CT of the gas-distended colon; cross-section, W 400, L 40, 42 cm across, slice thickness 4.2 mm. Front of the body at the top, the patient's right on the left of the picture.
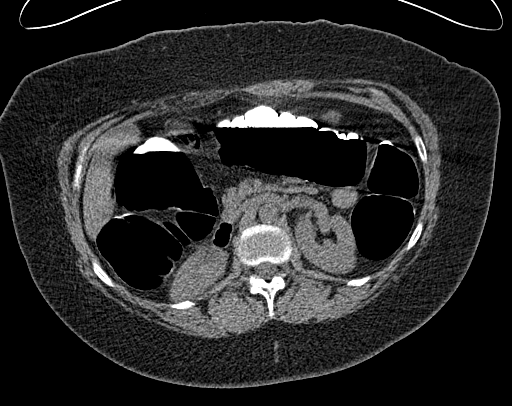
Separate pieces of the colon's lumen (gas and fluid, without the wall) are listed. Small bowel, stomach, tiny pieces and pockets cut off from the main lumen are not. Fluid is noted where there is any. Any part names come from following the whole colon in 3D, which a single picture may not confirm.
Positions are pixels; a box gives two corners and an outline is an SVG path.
Patient prone: fluid settles along the front wall.
Height: about 11 cm above the top of the iliac crests. The open lumen of the colon shows in 7 places.
1. Colon, on the patient's right: outline M131 216L156 225L180 246L176 257L160 249L170 267L165 272L147 274L158 281L148 288L126 281L102 253L97 241L112 220L118 219L130 226L133 221L128 217Z; 4.2 cm wide.
2. Colon, on the patient's right: outline M151 138L163 139L178 150L200 187L210 190L216 214L179 204L137 209L126 207L123 195L118 200L119 174L132 161L136 149Z; 5.1 cm wide; fluid fills about 10%, tagged bright, near 990 HU, up to 14 mm deep, fluid at x1=135 y1=138 x2=178 y2=154.
3. Colon, on the patient's right: x1=167 y1=224 x2=186 y2=242; 0.6 cm wide.
4. Colon, on the patient's right: x1=179 y1=213 x2=214 y2=239; 1.9 cm wide.
5. Colon, across the midline: x1=217 y1=107 x2=364 y2=185; 4.9 cm wide; about 20% fluid, tagged (900 HU), fluid at x1=218 y1=107 x2=334 y2=132 and x1=335 y1=132 x2=360 y2=140.
6. Colon, on the patient's left: x1=352 y1=196 x2=412 y2=258; 4.5 cm wide.
7. Colon, on the patient's left: x1=370 y1=145 x2=417 y2=196; 3.3 cm wide; gas, with bright residue at its wall.